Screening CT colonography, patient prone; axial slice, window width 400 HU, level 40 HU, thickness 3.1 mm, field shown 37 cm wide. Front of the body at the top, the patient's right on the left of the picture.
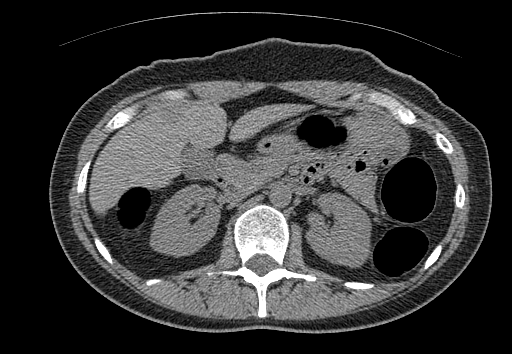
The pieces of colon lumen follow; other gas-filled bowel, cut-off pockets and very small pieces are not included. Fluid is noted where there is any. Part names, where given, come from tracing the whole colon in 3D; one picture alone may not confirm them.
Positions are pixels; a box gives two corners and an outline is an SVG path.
Height: about 12 cm above the top of the iliac crests. 5 separate pieces of colon lumen.
1. Right colic (hepatic) flexure, on the patient's right: x1=122 y1=190 x2=146 y2=209; 1.3 cm wide.
2. Right colic (hepatic) flexure, on the patient's right: x1=122 y1=211 x2=142 y2=224; 1.0 cm wide.
3. Transverse colon, on the patient's left: x1=305 y1=119 x2=332 y2=144; 1.8 cm wide.
4. Descending colon, on the patient's left: x1=374 y1=229 x2=426 y2=274; 2.8 cm wide.
5. Transverse colon near the splenic flexure, on the patient's left: x1=382 y1=159 x2=434 y2=220; 3.7 cm wide.